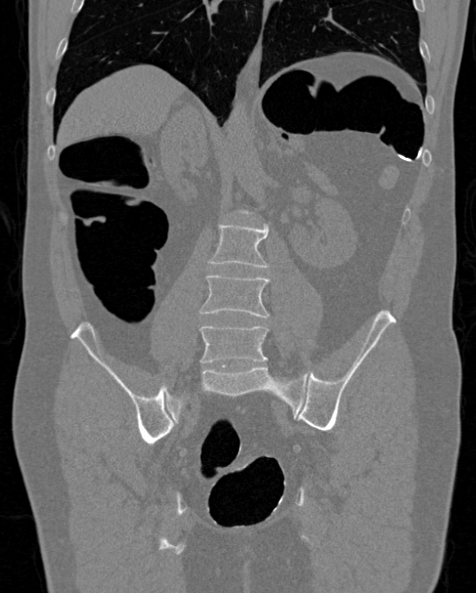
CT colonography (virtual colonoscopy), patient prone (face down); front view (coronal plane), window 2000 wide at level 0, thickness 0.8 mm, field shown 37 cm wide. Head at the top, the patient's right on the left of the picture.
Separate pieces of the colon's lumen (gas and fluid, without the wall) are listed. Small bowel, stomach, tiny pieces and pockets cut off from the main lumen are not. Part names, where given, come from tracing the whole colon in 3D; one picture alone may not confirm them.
Positions are pixels; a box gives two corners and an outline is an SVG path.
5 separate pieces of colon lumen.
1. Colonic loop, on the patient's right: x1=59 y1=136 x2=147 y2=187; 3.3 cm wide; no fluid.
2. Colonic loop, on the patient's right: x1=71 y1=190 x2=167 y2=322; 5.5 cm wide; gas-filled, no fluid.
3. Colonic loop, near the midline: x1=201 y1=421 x2=239 y2=476; 2.7 cm wide; no fluid.
4. Rectum, near the midline: x1=209 y1=457 x2=283 y2=525; 4.2 cm wide; gas, with bright residue at its wall.
5. Colonic loop, on the patient's left: outline M292 71H304L313 77L312 84L306 86L314 98L323 82L339 92L363 77L388 81L402 99L416 104L420 110L423 135L415 157L398 153L391 143L381 139L386 130L384 125L378 132L345 127L314 128L302 133L274 124L264 113L262 100L278 78Z; 4.1 cm wide; gas, with bright residue at its wall.